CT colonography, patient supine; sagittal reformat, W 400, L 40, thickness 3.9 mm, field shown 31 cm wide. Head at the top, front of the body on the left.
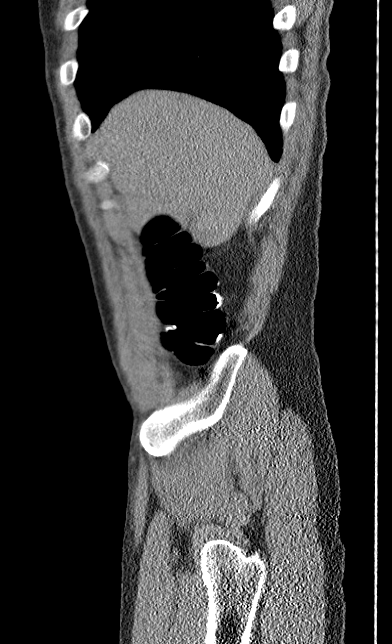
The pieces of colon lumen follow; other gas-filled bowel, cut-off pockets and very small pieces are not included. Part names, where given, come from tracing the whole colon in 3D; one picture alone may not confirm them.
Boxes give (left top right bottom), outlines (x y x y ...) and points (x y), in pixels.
The plane lies 12 cm right of the midline. Colon lumen: 2 pieces.
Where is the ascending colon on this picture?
(146 222 175 243), 1.4 cm wide, filled with gas; outline (178 234 188 240 179 246 197 247 199 257 168 270 174 272 201 263 202 268 186 280 192 281 205 273 214 276 214 287 204 294 217 294 220 304 196 312 218 311 223 318 222 329 216 334 218 339 189 342 210 351 196 362 183 359 166 338 178 326 161 314 161 303 168 299 160 298 160 294 169 287 157 288 150 265 151 249), 2.7 cm wide, a little fluid, tagged bright, near 420 HU, up to 5 mm deep, fluid at (214 294 220 307).